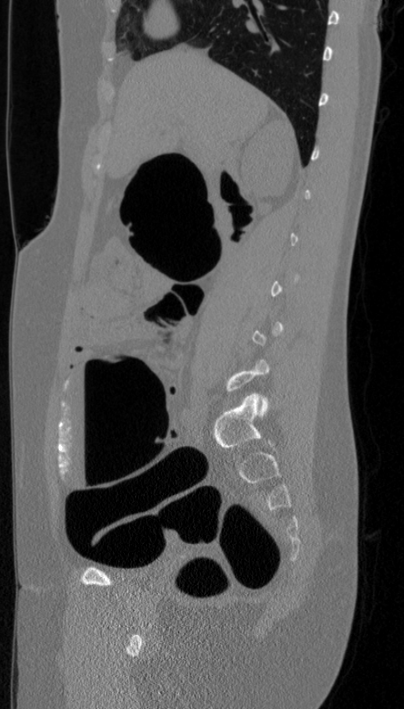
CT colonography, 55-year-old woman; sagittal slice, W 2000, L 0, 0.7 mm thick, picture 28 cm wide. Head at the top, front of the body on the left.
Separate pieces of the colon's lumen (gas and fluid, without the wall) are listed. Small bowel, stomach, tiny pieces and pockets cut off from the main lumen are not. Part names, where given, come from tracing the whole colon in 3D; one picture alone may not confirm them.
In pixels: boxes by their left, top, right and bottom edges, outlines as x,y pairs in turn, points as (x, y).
Position: prone (face down), as the fluid layers on the anterior side.
The plane lies 3 cm right of the midline. The open lumen of the colon shows in 5 places.
Colon at (l=56, t=357, r=167, b=485): 7.0 cm wide, about 25% fluid, up to 22 mm deep, fluid at (l=56, t=360, r=86, b=485). Colon at outline (182,447,193,448,205,457,206,470,201,479,162,500,161,497,153,507,108,522,92,535,90,545,126,523,157,517,165,506,206,486,217,490,220,501,212,540,188,542,176,529,162,525,164,544,158,556,133,567,96,561,74,548,66,527,66,503,71,493,105,489,138,477): 3.1 cm wide, gas only. Colon at (l=120, t=154, r=219, b=280): 5.6 cm wide, filled with gas. Rectum at (l=176, t=558, r=226, b=596): 2.5 cm wide, filled with gas. Colon at (l=220, t=505, r=279, b=587): 3.4 cm wide, filled with gas.